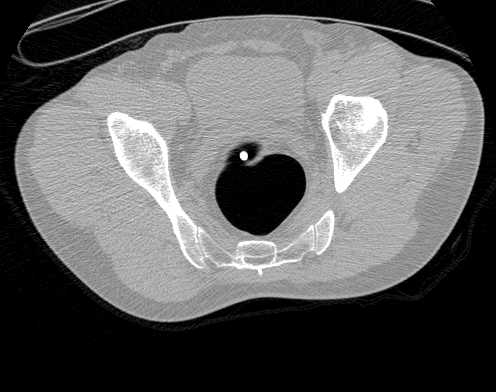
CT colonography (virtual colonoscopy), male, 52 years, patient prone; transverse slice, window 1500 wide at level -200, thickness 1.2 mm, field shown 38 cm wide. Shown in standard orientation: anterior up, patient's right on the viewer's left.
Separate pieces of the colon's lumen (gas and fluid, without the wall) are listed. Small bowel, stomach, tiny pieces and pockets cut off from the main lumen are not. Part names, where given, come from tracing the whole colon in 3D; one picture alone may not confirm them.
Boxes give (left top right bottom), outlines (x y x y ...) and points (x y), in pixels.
Level: about 10 cm below the top of the iliac crests. 2 separate pieces of colon lumen.
Rectum near the sigmoid colon, near the midline, at (216 149 305 234): 5.0 cm wide, gas, with bright residue at its wall. Rectum near the sigmoid colon, near the midline, at (242 144 256 159): 0.6 cm wide, filled with gas.